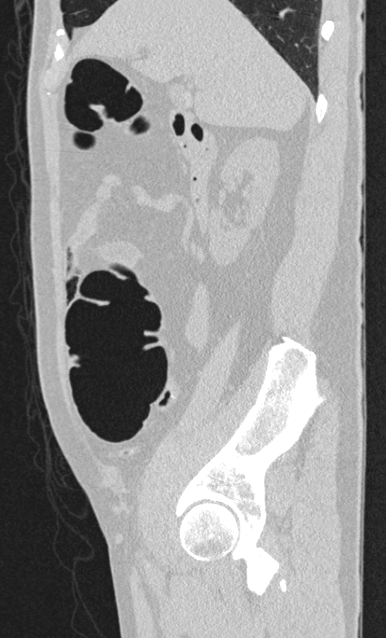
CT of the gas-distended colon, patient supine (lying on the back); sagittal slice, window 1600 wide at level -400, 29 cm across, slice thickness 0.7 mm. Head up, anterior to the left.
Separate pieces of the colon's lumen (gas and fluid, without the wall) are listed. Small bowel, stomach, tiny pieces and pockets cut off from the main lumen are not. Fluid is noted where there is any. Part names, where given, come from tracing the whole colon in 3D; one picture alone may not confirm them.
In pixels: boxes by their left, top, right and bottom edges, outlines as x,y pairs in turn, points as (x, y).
The plane lies 7 cm right of the midline. The open lumen of the colon shows in 4 places.
1. Colon: (l=65, t=59, r=141, b=130); 3.1 cm wide.
2. Colon: (l=66, t=268, r=166, b=441); 5.9 cm wide.
3. Colon: (l=75, t=133, r=93, b=148); 1.0 cm wide.
4. Colon: (l=132, t=117, r=146, b=132); 0.8 cm wide.